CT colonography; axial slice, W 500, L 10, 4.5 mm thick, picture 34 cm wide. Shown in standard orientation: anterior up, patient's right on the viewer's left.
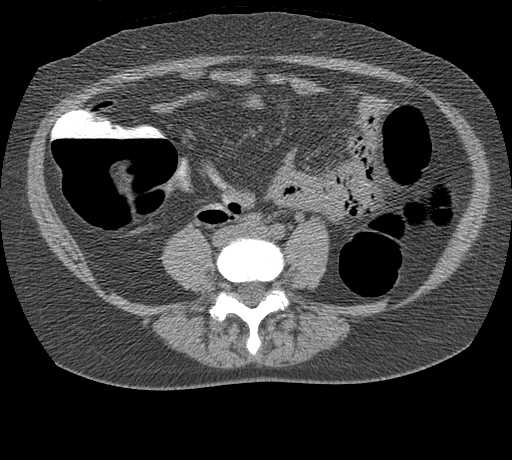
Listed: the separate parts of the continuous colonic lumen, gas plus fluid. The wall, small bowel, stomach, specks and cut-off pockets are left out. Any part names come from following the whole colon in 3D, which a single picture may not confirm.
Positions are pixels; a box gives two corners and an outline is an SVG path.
Patient prone (lying on the front): fluid settles along the anterior wall.
Level: about 1 cm above the top of the iliac crests. 5 separate pieces of colon lumen.
1. Cecum, on the patient's right: outline M75 109L88 110L95 117L127 129L154 127L174 149V170L164 181L144 189H138L139 172L134 170V158L124 154L107 166L110 188L126 212L119 225L105 227L92 223L65 194V170L54 155L51 135L57 117Z; 4.0 cm wide; 25% of it is fluid, contrast-tagged, about 350 HU, up to 22 mm deep, fluid at x1=51 y1=109 x2=166 y2=141.
2. Cecum, on the patient's right: x1=139 y1=192 x2=161 y2=211; 1.0 cm wide; filled with gas.
3. Descending colon, on the patient's left: x1=340 y1=233 x2=400 y2=295; 3.4 cm wide; no fluid.
4. Descending colon, on the patient's left: x1=375 y1=219 x2=398 y2=233; 0.8 cm wide; gas-filled, no fluid.
5. Descending colon near the sigmoid colon, on the patient's left: x1=385 y1=108 x2=429 y2=180; 2.9 cm wide; gas only.
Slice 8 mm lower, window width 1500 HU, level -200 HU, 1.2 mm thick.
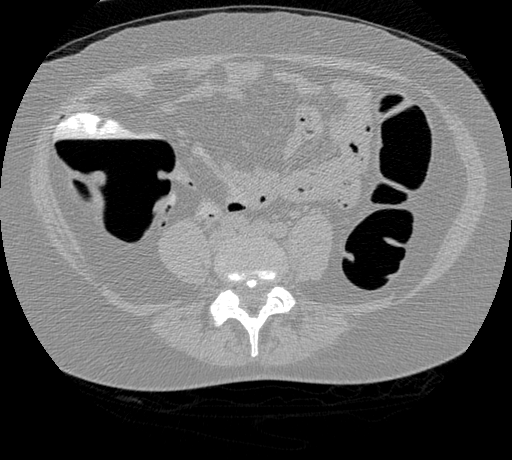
5 separate pieces of colon lumen.
1. Cecum, on the patient's right: outline M79 112L111 119L135 134L160 135L172 150L171 170L156 171L158 180L169 181V190L154 201L151 221L138 239H121L106 227L107 201L102 190L108 179L106 172L74 169L57 152L54 133L58 124Z; 3.7 cm wide; fluid fills about 20%, tagged (470 HU), up to 21 mm deep, fluid at x1=54 y1=112 x2=163 y2=143.
2. Descending colon, on the patient's left: x1=343 y1=209 x2=412 y2=289; 2.6 cm wide; gas-filled, no fluid.
3. Descending colon, on the patient's left: x1=372 y1=184 x2=405 y2=203; 1.1 cm wide; gas only.
4. Sigmoid-descending junction, on the patient's left: x1=380 y1=95 x2=401 y2=111; 0.7 cm wide; gas-filled, no fluid.
5. Descending colon near the sigmoid colon, on the patient's left: x1=380 y1=106 x2=430 y2=188; 3.1 cm wide; gas only.
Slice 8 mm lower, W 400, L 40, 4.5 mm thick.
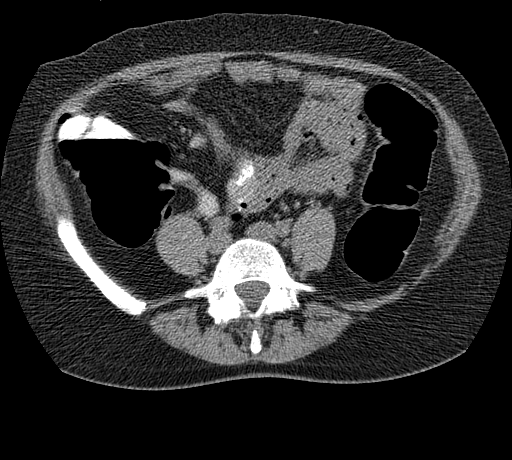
The open lumen of the colon shows in 3 places.
1. Cecum, on the patient's right: outline M78 115L103 117L120 125L150 152L154 167L165 172L155 190L158 196L171 193L158 211L157 225L137 245H125L100 228L93 213L90 186L81 177L87 169L75 166L72 149L68 153L63 151L59 140L61 128Z; 4.4 cm wide; fluid fills about 20%, contrast-tagged, about 400 HU, up to 19 mm deep, fluid at x1=59 y1=115 x2=136 y2=143.
2. Descending colon, on the patient's left: x1=345 y1=210 x2=417 y2=278; 3.6 cm wide; no fluid.
3. Descending colon near the sigmoid colon, on the patient's left: x1=364 y1=85 x2=435 y2=203; 2.7 cm wide; no fluid.